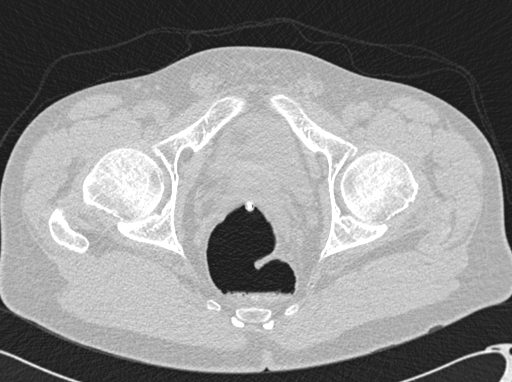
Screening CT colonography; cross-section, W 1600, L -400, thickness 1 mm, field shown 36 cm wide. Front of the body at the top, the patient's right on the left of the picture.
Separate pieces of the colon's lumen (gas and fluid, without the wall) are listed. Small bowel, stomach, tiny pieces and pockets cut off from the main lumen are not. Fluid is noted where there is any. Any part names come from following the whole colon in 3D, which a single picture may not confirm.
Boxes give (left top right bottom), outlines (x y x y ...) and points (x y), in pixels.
The fluid lies against the back wall of the bowel, so the patient is supine (face up).
Level: about 15 cm below the iliac crests. The open lumen of the colon shows in one place.
1. Rectum, near the midline: (207 205 294 302); 3.6 cm wide; 10% of it is fluid, untagged (40 HU), up to 8 mm deep, fluid at (232 291 284 302).